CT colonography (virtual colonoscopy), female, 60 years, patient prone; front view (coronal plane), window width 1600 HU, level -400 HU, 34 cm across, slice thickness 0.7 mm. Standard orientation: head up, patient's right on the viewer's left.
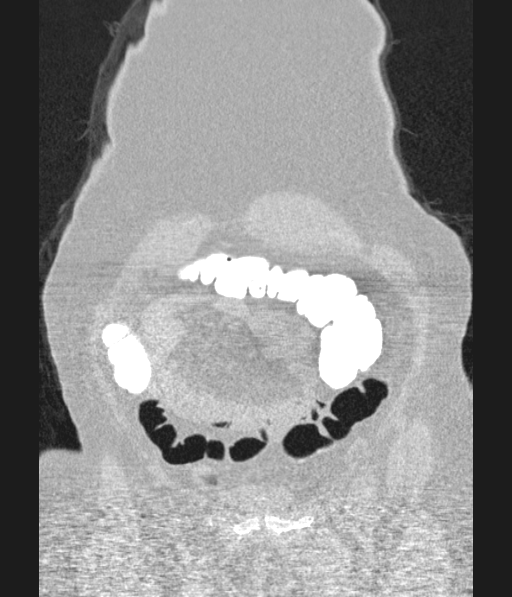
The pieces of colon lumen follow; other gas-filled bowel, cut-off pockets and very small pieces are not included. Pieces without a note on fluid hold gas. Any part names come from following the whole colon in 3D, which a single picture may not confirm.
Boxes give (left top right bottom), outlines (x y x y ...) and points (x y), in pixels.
The open lumen of the colon shows in 4 places.
Cecum, on the patient's right, at outline (114 324 125 326 126 334 133 336 141 345 150 363 147 385 140 392 131 392 120 386 115 378 114 364 109 359 108 347 102 336 107 326): 2.4 cm wide, filled with fluid, tagged bright, near 1140 HU. Transverse colon, across the midline, at outline (211 253 225 253 234 259 259 256 285 272 302 269 311 275 344 275 352 281 355 295 363 296 372 306 380 326 378 354 365 369 359 367 347 384 332 387 322 378 320 362 324 332 333 324 319 327 301 314 298 304 291 300 249 293 240 298 227 297 212 283 179 277 180 268): 3.6 cm wide, filled with fluid, tagged bright, near 1100 HU. Sigmoid colon, on the patient's left, at (284 425 330 456): 2.0 cm wide. Sigmoid colon near the descending colon, on the patient's left, at outline (369 379 381 382 385 386 385 397 379 401 374 411 368 416 355 420 342 437 334 438 323 423 325 418 339 420 332 412 333 402 337 396 351 388 357 388 364 395 366 388 363 383): 2.1 cm wide.